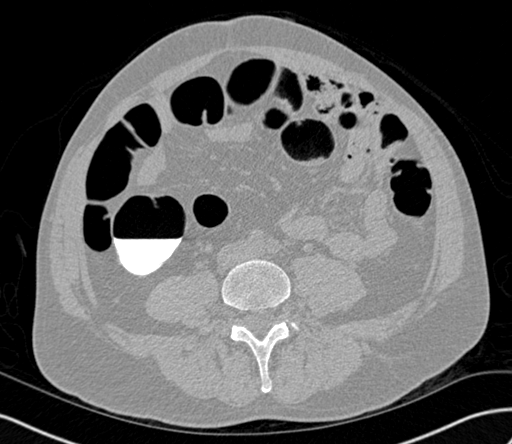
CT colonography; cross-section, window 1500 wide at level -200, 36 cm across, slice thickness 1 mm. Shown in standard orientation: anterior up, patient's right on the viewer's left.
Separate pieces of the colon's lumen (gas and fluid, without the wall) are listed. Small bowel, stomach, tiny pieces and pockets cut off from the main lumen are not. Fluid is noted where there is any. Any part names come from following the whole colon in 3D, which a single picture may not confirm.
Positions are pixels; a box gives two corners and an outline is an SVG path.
Patient supine (lying on the back): fluid settles along the back wall.
The slice lies at the top of the iliac crests. 5 separate pieces of colon lumen.
| Part | Side | Place | Width | Content |
| --- | --- | --- | --- | --- |
| ascending colon | on the patient's right | x1=114 y1=196 x2=183 y2=275 | 4.3 cm | fluid fills about 40%, tagged (1080 HU), up to 27 mm deep, fluid at x1=115 y1=237 x2=179 y2=275 |
| transverse colon | near the midline | x1=227 y1=60 x2=273 y2=103 | 2.5 cm | gas |
| transverse colon | near the midline | x1=265 y1=109 x2=286 y2=128 | 1.2 cm | gas |
| sigmoid colon | on the patient's left | x1=340 y1=113 x2=355 y2=127 | 0.9 cm | gas |
| descending colon near the sigmoid colon | on the patient's left | x1=391 y1=161 x2=430 y2=215 | 2.2 cm | gas |
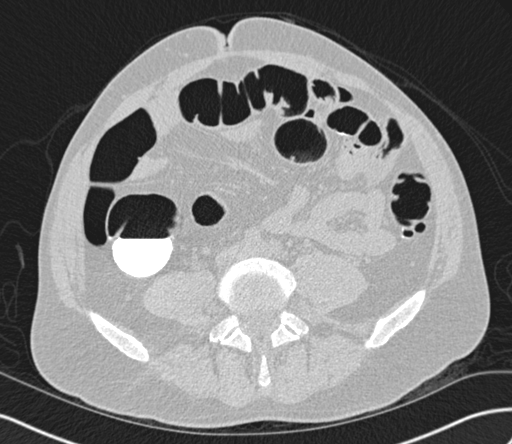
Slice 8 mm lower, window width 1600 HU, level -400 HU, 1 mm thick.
The open lumen of the colon shows in 4 places.
| Part | Side | Place | Width | Content |
| --- | --- | --- | --- | --- |
| ascending colon | on the patient's right | x1=108 y1=194 x2=175 y2=277 | 3.8 cm | about 45% fluid, tagged bright, near 1080 HU, up to 30 mm deep, fluid at x1=116 y1=236 x2=169 y2=277 |
| sigmoid colon | on the patient's left | x1=328 y1=107 x2=367 y2=134 | 1.7 cm | gas |
| sigmoid colon | on the patient's left | x1=359 y1=121 x2=380 y2=144 | 1.3 cm | gas |
| descending colon near the sigmoid colon | on the patient's left | x1=392 y1=174 x2=429 y2=224 | 2.1 cm | gas |
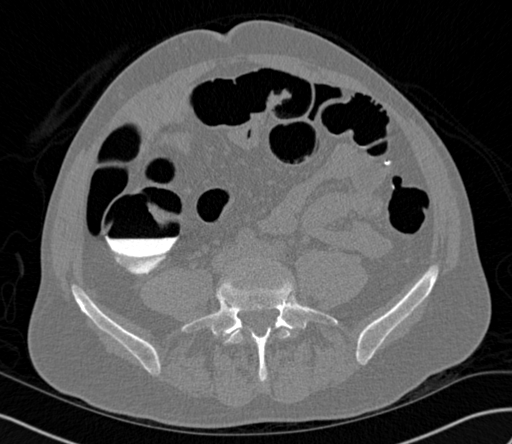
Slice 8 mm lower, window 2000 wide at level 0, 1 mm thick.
The open lumen of the colon shows in 5 places.
| Part | Side | Place | Width | Content |
| --- | --- | --- | --- | --- |
| ascending colon near the cecum | on the patient's right | x1=106 y1=187 x2=180 y2=274 | 3.7 cm | fluid fills about 40%, tagged bright, near 1020 HU, up to 28 mm deep, fluid at x1=107 y1=235 x2=175 y2=274 |
| cecum | on the patient's right | x1=146 y1=159 x2=173 y2=182 | 1.6 cm | gas |
| sigmoid colon | on the patient's left | outline M356 93L370 97L369 102H373L375 106L380 105L378 111H385L388 119L384 126L385 134L365 144H359L354 139L355 133L352 128L334 133L322 121V113L327 107L340 103L346 104L355 97Z | 2.3 cm | gas |
| sigmoid colon | on the patient's left | x1=367 y1=142 x2=386 y2=154 | 0.7 cm | gas |
| sigmoid-descending junction | on the patient's left | x1=388 y1=177 x2=428 y2=232 | 2.3 cm | gas |